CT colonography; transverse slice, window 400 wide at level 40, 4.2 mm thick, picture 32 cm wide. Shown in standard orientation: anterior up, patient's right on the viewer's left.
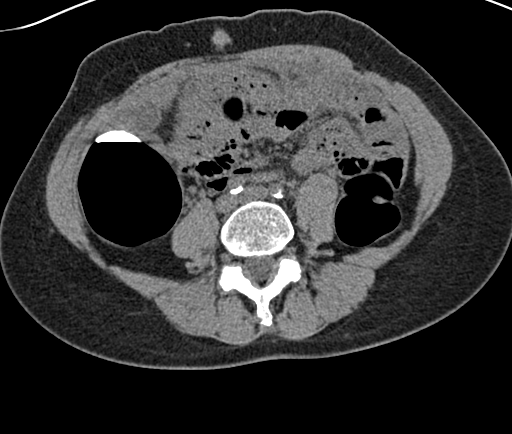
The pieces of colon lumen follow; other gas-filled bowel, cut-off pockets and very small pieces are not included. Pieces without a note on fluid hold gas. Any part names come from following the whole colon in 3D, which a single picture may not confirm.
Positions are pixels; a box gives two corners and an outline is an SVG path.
Position: prone, as the fluid layers on the front side.
Height: about 1 cm above the iliac crests. The open lumen of the colon shows in 3 places.
1. Ascending colon near the cecum, on the patient's right: x1=79 y1=131 x2=180 y2=244; 5.8 cm wide; about 5% fluid, tagged bright, near 1000 HU, up to 8 mm deep, fluid at x1=96 y1=131 x2=140 y2=143.
2. Descending colon, on the patient's left: x1=336 y1=200 x2=397 y2=244; 2.6 cm wide.
3. Descending colon, on the patient's left: x1=346 y1=177 x2=387 y2=193; 1.0 cm wide.